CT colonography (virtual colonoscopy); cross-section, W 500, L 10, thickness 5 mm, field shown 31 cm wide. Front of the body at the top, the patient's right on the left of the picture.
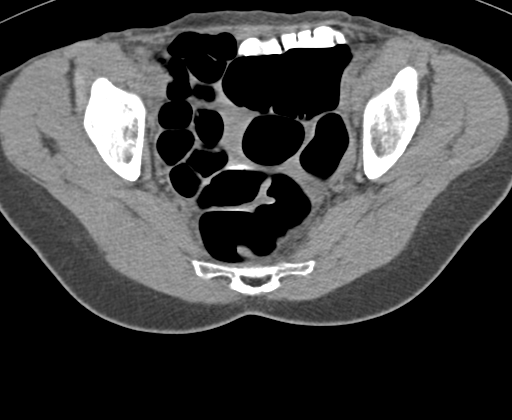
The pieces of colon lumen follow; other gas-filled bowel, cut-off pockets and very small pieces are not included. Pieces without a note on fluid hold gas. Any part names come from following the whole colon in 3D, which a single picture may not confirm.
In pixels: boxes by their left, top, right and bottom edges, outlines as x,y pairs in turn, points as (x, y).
Position: prone (lying on the front), as the fluid layers on the anterior side.
The slice lies about 9 cm below the iliac crests. 5 separate pieces of colon lumen.
Sigmoid colon, near the midline, at (l=201, t=167, r=260, b=205): 2.1 cm wide, 5% of it is fluid, contrast-tagged, about 280 HU, up to 3 mm deep, fluid at (l=230, t=167, r=249, b=171). Sigmoid colon, across the midline, at outline (275,177,285,177,295,185,307,201,307,210,296,221,276,230,266,249,258,250,238,238,234,243,235,259,214,255,205,242,201,219,210,213,255,215,259,207,275,204,277,198,268,194): 2.2 cm wide. Transverse colon, near the midline, at (l=223, t=28, r=348, b=116): 4.6 cm wide, fluid fills about 20%, tagged (720 HU), up to 18 mm deep, fluid at (l=242, t=28, r=346, b=57). Sigmoid colon, near the midline, at (l=243, t=118, r=302, b=163): 2.7 cm wide. Sigmoid colon, on the patient's left, at (l=301, t=115, r=346, b=173): 2.0 cm wide.